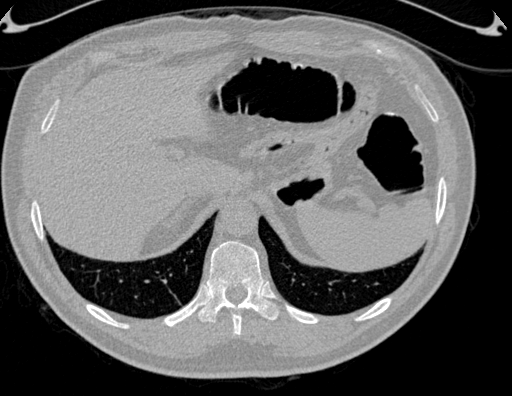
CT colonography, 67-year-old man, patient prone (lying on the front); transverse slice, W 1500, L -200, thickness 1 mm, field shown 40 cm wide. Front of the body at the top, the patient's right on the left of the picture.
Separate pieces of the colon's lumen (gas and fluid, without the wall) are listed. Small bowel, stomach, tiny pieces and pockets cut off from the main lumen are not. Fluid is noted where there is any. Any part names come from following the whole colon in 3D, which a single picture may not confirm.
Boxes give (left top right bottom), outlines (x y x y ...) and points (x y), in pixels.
Height: about 18 cm above the top of the iliac crests. The open lumen of the colon shows in 3 places.
1. Transverse colon, on the patient's left: (222 58 336 121); 4.2 cm wide.
2. Transverse colon, on the patient's left: (341 82 354 110); 0.9 cm wide.
3. Left colic (splenic) flexure, on the patient's left: (357 115 422 191); 3.7 cm wide.